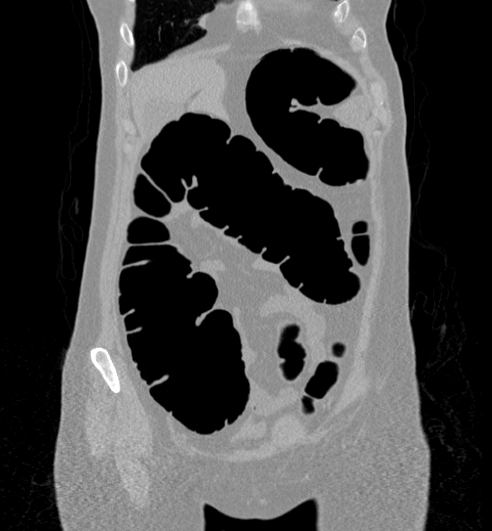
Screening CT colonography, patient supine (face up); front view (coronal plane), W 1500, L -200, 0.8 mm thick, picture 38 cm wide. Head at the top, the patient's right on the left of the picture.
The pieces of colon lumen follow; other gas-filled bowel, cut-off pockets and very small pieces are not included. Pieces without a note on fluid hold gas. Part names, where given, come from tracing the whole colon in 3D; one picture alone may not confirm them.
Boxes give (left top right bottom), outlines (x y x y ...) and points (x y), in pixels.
Colon lumen: 11 pieces.
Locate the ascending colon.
Stretch from the ascending colon to the cecum, on the patient's right, (119 245 248 433), 6.0 cm wide; on the patient's right, (128 217 168 243), 1.9 cm wide; on the patient's right, outline (139 175 144 176 149 183 163 195 169 204 169 210 167 213 161 216 155 216 144 211 136 204 134 190), 1.9 cm wide.
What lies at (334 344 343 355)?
Junction of the sigmoid and descending colon, 0.7 cm wide.
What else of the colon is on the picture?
Transverse colon running into the hepatic flexure, across the midline, outline (188 113 222 121 229 129 226 144 237 135 250 140 285 186 306 190 330 206 339 232 335 238 342 240 351 262 347 270 358 281 351 298 327 303 308 297 300 291 304 283 292 285 280 268 289 255 269 261 262 256 265 246 254 252 239 241 241 234 225 233 228 224 205 220 200 212 209 208 195 208 187 197 198 186 194 174 189 185 180 178 184 193 175 202 146 172 141 162 153 140), 5.8 cm wide.
Transverse colon, on the patient's left, outline (298 48 311 50 334 64 351 78 354 86 345 97 330 104 323 103 318 95 312 104 292 97 288 112 305 110 319 117 318 124 329 119 358 132 367 160 363 178 339 185 324 182 319 176 321 166 315 174 296 168 255 129 246 103 252 71 266 54), 3.9 cm wide.
Sigmoid colon, on the patient's left, outline (291 326 297 327 296 336 293 341 303 350 304 356 301 359 302 366 296 376 288 379 283 367 286 359 280 356 278 349 282 342 284 331 287 327), 1.5 cm wide.
Sigmoid colon, on the patient's left, (303 397 312 411), 0.6 cm wide.
Sigmoid colon, on the patient's left, outline (325 362 331 362 335 364 335 381 321 397 312 396 306 392 305 389 311 378 314 376 319 364), 1.6 cm wide.
Transverse colon, on the patient's left, (352 235 368 264), 1.4 cm wide.
Transverse colon, on the patient's left, (353 222 366 232), 0.9 cm wide.